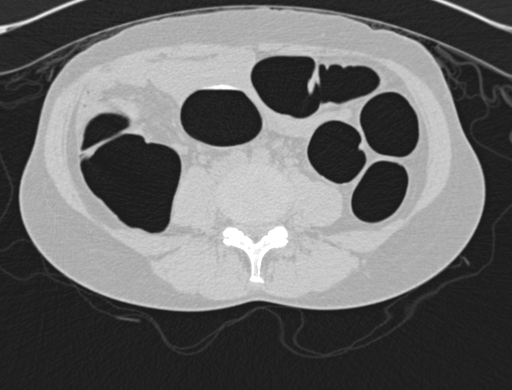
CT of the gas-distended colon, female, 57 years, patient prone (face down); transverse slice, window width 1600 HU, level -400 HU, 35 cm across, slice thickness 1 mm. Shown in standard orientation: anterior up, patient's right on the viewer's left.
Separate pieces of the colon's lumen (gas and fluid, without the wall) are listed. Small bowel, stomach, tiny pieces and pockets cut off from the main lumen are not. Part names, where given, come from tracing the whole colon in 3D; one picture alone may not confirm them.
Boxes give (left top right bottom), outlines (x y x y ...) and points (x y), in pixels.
The slice lies about 1 cm above the top of the iliac crests. The open lumen of the colon shows in 7 places.
1. Ascending colon, on the patient's right: (81 134 180 232); 5.3 cm wide; filled with gas.
2. Ascending colon, on the patient's right: outline (102 114 114 114 121 116 127 120 127 125 112 135 82 148 87 126 94 118); 1.6 cm wide; filled with gas.
3. Sigmoid colon, near the midline: (181 85 261 145); 4.2 cm wide; a little fluid, contrast-tagged, about 430 HU, up to 4 mm deep, fluid at (210 85 237 90).
4. Transverse colon, on the patient's left: outline (271 57 310 58 313 69 306 82 309 95 316 84 320 86 320 65 326 70 332 65 343 69 365 67 375 73 378 83 371 91 340 102 320 101 313 112 297 117 274 110 253 84 254 67); 3.5 cm wide; gas only.
5. Sigmoid colon, on the patient's left: (308 121 364 182); 3.4 cm wide; no fluid.
6. Descending colon near the sigmoid colon, on the patient's left: (352 161 407 221); 3.1 cm wide; gas only.
7. Transverse colon, on the patient's left: (361 93 417 156); 3.7 cm wide; gas only.